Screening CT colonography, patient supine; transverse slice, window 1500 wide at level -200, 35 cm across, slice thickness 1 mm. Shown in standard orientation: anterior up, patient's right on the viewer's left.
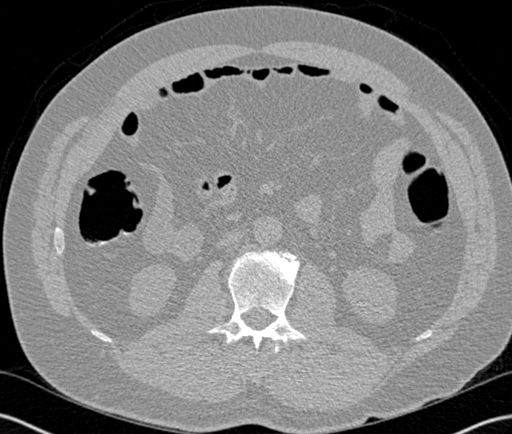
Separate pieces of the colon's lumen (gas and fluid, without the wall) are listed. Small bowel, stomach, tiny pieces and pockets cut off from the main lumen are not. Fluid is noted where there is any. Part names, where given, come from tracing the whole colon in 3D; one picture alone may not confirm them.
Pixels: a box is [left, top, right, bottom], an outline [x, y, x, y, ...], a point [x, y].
Height: about 7 cm above the iliac crests. 3 separate pieces of colon lumen.
1. Ascending colon, on the patient's right: [79, 171, 141, 240]; 3.0 cm wide.
2. Descending colon, on the patient's left: [403, 153, 424, 171]; 1.1 cm wide.
3. Descending colon, on the patient's left: [408, 169, 447, 221]; 2.6 cm wide.